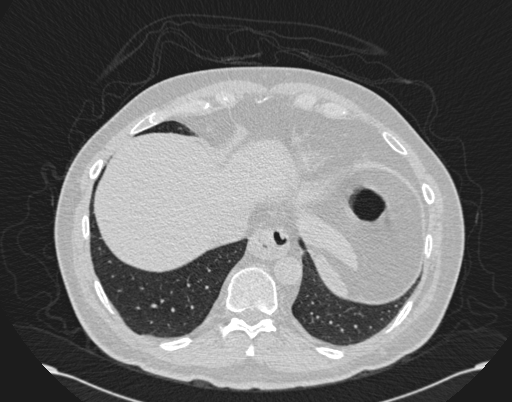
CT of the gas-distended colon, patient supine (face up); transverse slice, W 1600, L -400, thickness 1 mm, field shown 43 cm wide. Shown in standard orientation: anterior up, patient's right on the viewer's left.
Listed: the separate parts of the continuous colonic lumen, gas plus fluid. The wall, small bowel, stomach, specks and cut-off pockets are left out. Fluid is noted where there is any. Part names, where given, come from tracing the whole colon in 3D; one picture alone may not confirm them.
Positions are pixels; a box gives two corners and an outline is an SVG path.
Height: about 24 cm above the top of the iliac crests. One piece of colon lumen.
1. Splenic flexure, on the patient's left: x1=353 y1=190 x2=384 y2=220; 2.3 cm wide.